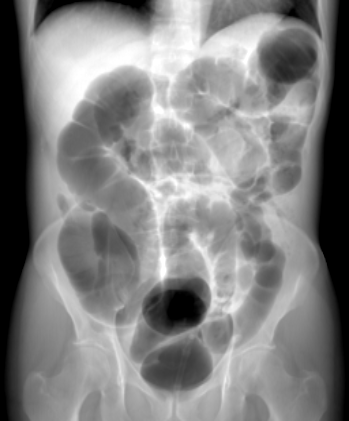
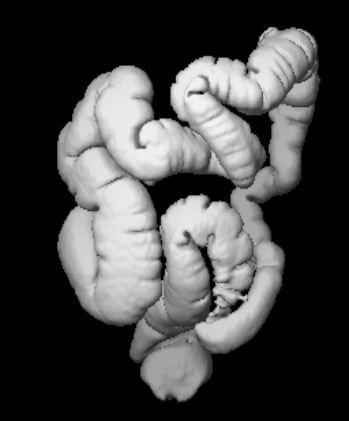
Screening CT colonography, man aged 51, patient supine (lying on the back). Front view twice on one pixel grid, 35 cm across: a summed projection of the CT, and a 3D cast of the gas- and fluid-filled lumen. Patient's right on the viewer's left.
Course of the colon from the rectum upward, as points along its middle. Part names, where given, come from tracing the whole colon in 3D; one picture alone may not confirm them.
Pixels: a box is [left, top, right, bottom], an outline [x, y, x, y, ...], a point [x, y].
Rectum: [185, 393] -> [195, 365] -> [170, 347] -> [156, 335].
Rectosigmoid region: [156, 335] -> [170, 313] -> [169, 304].
Sigmoid colon: [169, 304] -> [190, 303] -> [187, 277] -> [177, 241] -> [197, 218] -> [226, 238] -> [231, 273] -> [222, 302] -> [214, 335] -> [247, 319] -> [266, 286] -> [270, 274].
Junction of the sigmoid and descending colon: [270, 274] -> [263, 252] -> [250, 222] -> [242, 202].
Descending colon: [242, 202] -> [272, 183] -> [289, 167] -> [288, 132] -> [294, 92] -> [287, 63].
Splenic flexure: [287, 63] -> [290, 48] -> [273, 73].
Transverse colon: [273, 73] -> [252, 95] -> [219, 80] -> [187, 90] -> [211, 118] -> [238, 144] -> [253, 161] -> [226, 151] -> [198, 148] -> [171, 150] -> [140, 165] -> [125, 130] -> [126, 111].
Right colic (hepatic) flexure: [126, 111] -> [126, 92] -> [109, 111].
Ascending colon: [109, 111] -> [85, 142] -> [87, 176] -> [115, 192] -> [126, 228] -> [135, 255].
Cecum-ascending junction: [135, 255] -> [129, 292] -> [115, 297].
Cecum: [115, 297] -> [94, 268] -> [91, 260].
The colon measures 181 cm along its middle. It holds 2,720 mL of gas and 100 mL of fluid. The largest share of the fluid, 40 mL, is in the transverse colon. Widest in the cecum, 5.8 cm. Above the iliac crests, the splenic flexure rises 16 cm and the hepatic flexure 12 cm.